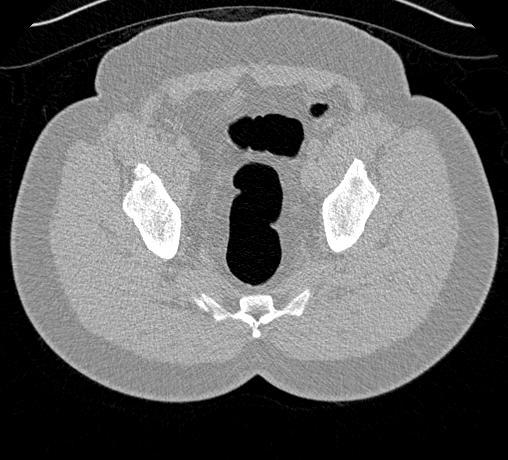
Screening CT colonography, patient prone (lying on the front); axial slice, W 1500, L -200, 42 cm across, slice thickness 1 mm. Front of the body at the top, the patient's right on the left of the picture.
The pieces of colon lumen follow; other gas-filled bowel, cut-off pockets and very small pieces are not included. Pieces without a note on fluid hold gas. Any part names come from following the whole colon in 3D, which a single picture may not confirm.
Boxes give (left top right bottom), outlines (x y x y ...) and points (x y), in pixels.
Level: about 10 cm below the iliac crests. Colon lumen: 2 pieces.
| Part | Side | Place | Width |
| --- | --- | --- | --- |
| rectum near the sigmoid colon | near the midline | (226 163 282 284) | 4.4 cm |
| sigmoid colon | near the midline | (229 114 303 156) | 3.1 cm |